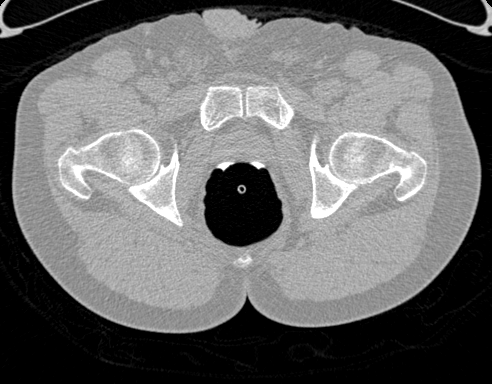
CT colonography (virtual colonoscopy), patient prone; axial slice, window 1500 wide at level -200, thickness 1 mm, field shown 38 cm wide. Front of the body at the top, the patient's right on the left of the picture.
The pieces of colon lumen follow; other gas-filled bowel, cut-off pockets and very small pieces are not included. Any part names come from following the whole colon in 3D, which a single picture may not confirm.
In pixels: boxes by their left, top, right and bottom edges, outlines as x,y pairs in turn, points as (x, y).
Level: about 16 cm below the iliac crests. One piece of colon lumen.
1. Rectum, near the midline: (l=204, t=163, r=282, b=245); 5.7 cm wide; under 5% fluid, contrast-tagged, about 970 HU, up to 5 mm deep, fluid at (l=217, t=163, r=229, b=169).